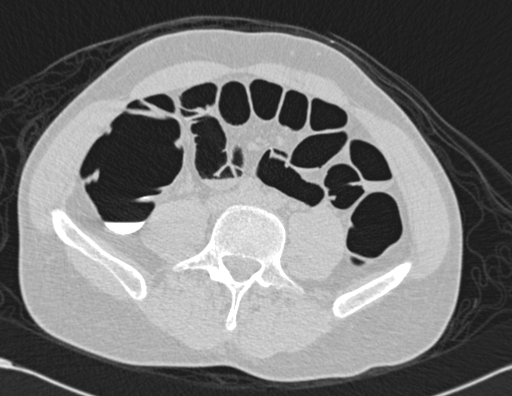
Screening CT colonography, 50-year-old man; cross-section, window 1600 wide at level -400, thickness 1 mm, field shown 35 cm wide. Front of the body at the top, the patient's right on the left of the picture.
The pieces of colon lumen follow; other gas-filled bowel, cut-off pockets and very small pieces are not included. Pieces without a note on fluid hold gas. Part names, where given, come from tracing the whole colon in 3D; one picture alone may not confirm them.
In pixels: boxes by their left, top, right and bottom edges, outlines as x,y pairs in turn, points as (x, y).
The fluid lies against the back wall of the bowel, so the patient is supine.
Height: about 1 cm below the top of the iliac crests. 3 separate pieces of colon lumen.
1. Ascending colon near the cecum, on the patient's right: outline (123,113,174,119,179,134,173,144,182,150,181,165,172,180,156,187,158,193,132,200,152,203,153,207,143,223,127,233,107,226,86,190,86,185,98,180,100,169,81,175,90,149,104,134,111,133,112,122); 4.9 cm wide; about 5% fluid, contrast-tagged, about 1330 HU, up to 9 mm deep, fluid at (l=106, t=220, r=143, b=233).
2. Cecum, on the patient's right: (l=145, t=95, r=173, b=111); 0.9 cm wide.
3. Sigmoid-descending junction, on the patient's left: (l=347, t=193, r=401, b=256); 3.2 cm wide.